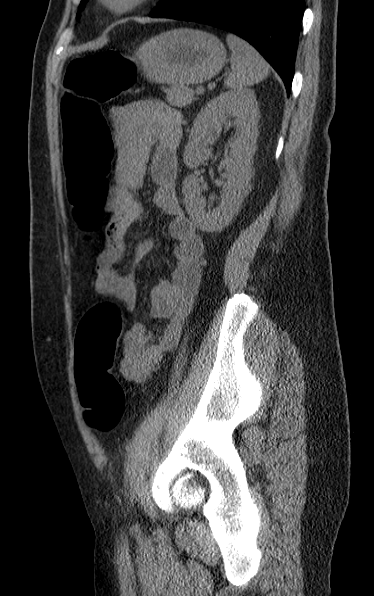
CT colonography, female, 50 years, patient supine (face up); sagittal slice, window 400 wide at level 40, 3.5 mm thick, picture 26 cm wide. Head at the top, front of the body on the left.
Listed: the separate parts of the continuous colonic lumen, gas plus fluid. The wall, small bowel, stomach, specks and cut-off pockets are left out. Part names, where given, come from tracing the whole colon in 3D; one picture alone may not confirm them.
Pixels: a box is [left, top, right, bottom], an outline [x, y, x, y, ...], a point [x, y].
The plane lies 7 cm left of the midline. The open lumen of the colon shows in 3 places.
Transverse colon at [62, 98, 112, 224]: 3.3 cm wide, filled with gas. Left colic (splenic) flexure running into the transverse colon at [65, 52, 133, 99]: 2.9 cm wide, gas-filled, no fluid. Sigmoid colon near the descending colon at [76, 306, 123, 428]: 2.6 cm wide, filled with gas.